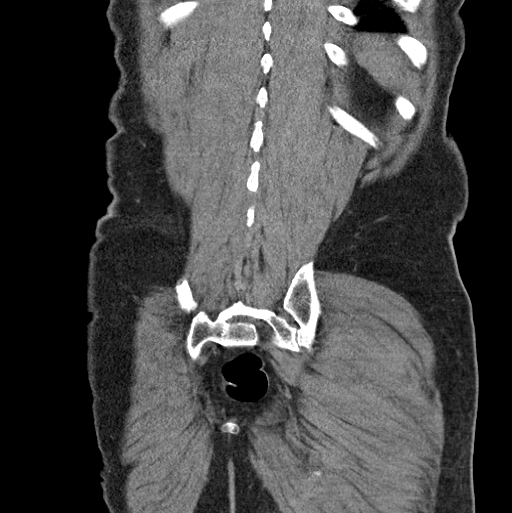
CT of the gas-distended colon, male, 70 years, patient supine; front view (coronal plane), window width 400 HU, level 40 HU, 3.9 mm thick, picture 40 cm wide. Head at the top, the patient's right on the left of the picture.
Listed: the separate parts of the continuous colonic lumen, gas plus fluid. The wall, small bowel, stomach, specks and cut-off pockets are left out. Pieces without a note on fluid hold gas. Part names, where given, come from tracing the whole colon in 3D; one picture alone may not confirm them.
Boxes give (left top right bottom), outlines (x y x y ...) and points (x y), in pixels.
The open lumen of the colon shows in one place.
1. Rectosigmoid region, near the midline: (227 356 265 398); 2.1 cm wide.